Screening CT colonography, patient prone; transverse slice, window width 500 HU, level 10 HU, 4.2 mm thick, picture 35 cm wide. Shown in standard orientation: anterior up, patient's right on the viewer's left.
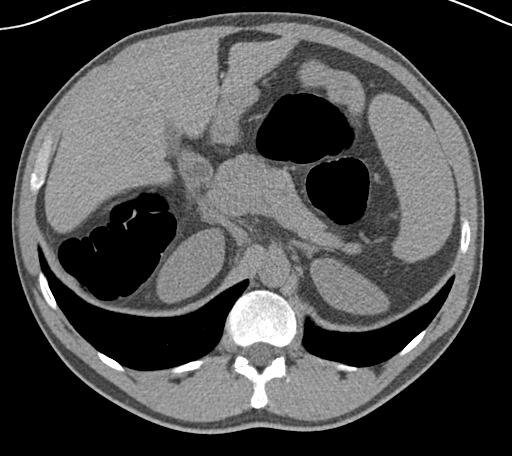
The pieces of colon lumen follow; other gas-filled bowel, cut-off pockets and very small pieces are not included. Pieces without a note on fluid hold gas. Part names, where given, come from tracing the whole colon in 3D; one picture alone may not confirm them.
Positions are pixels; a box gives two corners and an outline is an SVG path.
Height: about 12 cm above the top of the iliac crests. The open lumen of the colon shows in 5 places.
| Part | Side | Place | Width |
| --- | --- | --- | --- |
| hepatic flexure running into the ascending colon | on the patient's right | outline M146 197L164 203V209H147L145 213L170 214L175 222L173 235L158 252L149 274L131 292L122 294L115 287L113 298L99 297L64 266L60 249L68 241L81 244L87 239L96 254L99 249L92 232L98 228L110 232L109 224L121 225L127 231L128 224L137 217V201Z | 3.8 cm |
| transverse colon near the hepatic flexure | on the patient's right | x1=113 y1=205 x2=131 y2=220 | 0.9 cm |
| transverse colon near the left colic (splenic) flexure | on the patient's left | x1=258 y1=94 x2=337 y2=162 | 3.5 cm |
| descending colon near the left colic (splenic) flexure | on the patient's left | x1=307 y1=159 x2=367 y2=222 | 3.6 cm |
| transverse colon near the left colic (splenic) flexure | on the patient's left | x1=331 y1=118 x2=347 y2=152 | 0.8 cm |